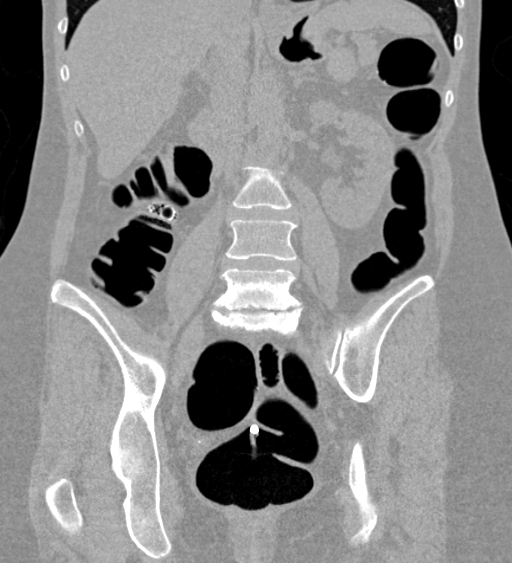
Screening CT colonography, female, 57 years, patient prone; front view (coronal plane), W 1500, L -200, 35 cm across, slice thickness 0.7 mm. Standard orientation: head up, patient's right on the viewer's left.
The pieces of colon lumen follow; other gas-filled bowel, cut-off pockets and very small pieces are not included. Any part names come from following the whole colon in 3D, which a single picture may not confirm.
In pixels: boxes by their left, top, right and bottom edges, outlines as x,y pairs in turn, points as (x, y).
Colon lumen: 11 pieces.
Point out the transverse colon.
On the patient's right, (l=113, t=186, r=131, b=206), 1.1 cm wide, gas only; transverse colon running into the right colic (hepatic) flexure, on the patient's right, (l=131, t=168, r=154, b=195), 0.9 cm wide, gas-filled, no fluid.
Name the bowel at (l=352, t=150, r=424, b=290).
Descending colon near the sigmoid colon, 2.3 cm wide, filled with gas.
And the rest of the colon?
Ascending colon, on the patient's right, outline (132,220,170,234,171,244,166,252,148,246,162,255,164,264,160,270,146,267,153,280,151,288,147,292,142,289,134,291,133,295,141,299,140,302,126,305,105,290,105,281,93,269,92,263,98,259,109,266,113,264,113,260,100,251,111,239,117,242,121,229), 2.6 cm wide, gas-filled, no fluid.
Right colic (hepatic) flexure, on the patient's right, outline (156,160,160,163,165,180,166,189,170,192,174,192,178,195,184,196,187,200,185,204,178,204,176,201,170,198,167,192,164,191,160,186,151,167,154,165), 0.6 cm wide, no fluid.
Right colic (hepatic) flexure, on the patient's right, (l=174, t=147, r=211, b=197), 2.4 cm wide, filled with gas.
Upper rectum or lowest sigmoid colon, near the midline, (l=188, t=342, r=256, b=430), 4.0 cm wide, gas only.
Rectum, across the midline, outline (269,401,287,403,312,429,317,448,311,460,270,453,283,464,308,472,312,479,310,489,289,502,269,502,256,509,219,503,205,496,197,485,197,472,213,449,249,427,248,454,252,460,260,454,256,443,259,429,277,436,284,434,257,418,258,409), 3.8 cm wide, gas-filled; some tagged residue lies along the wall.
Sigmoid colon, on the patient's left, outline (289,355,296,356,304,364,309,374,315,390,315,404,313,406,309,405,305,400,292,392,285,382,283,360), 1.7 cm wide, filled with gas.
Splenic flexure, on the patient's left, (l=378, t=39, r=434, b=85), 3.2 cm wide, no fluid.
Descending colon, on the patient's left, (l=387, t=89, r=439, b=133), 2.8 cm wide, filled with gas.